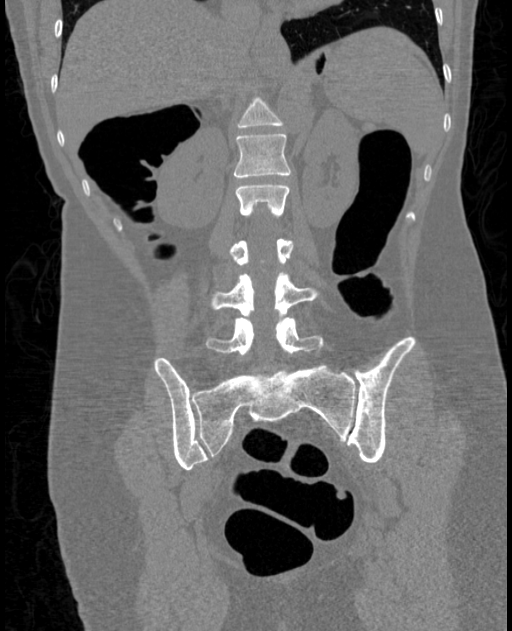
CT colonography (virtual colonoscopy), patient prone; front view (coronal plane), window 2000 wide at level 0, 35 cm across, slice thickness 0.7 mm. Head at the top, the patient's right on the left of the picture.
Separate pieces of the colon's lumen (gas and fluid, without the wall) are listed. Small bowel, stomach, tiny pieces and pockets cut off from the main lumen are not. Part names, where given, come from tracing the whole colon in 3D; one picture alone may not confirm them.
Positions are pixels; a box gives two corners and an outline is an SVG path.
8 separate pieces of colon lumen.
1. Hepatic flexure running into the ascending colon, on the patient's right: outline M177 105L187 106L199 125L169 153H161L158 166L138 160L151 173L143 180L155 181L156 188L152 200L139 198L131 208L133 212L150 208L151 221H136L87 172L79 149L92 129L104 120L150 114Z; 4.0 cm wide; gas-filled, no fluid.
2. Ascending colon, on the patient's right: x1=160 y1=245 x2=173 y2=257; 0.8 cm wide; no fluid.
3. Rectum, near the midline: x1=225 y1=510 x2=312 y2=575; 3.7 cm wide; gas only.
4. Sigmoid colon, on the patient's left: outline M260 470L275 471L283 478H292L302 484H330L339 500L345 499L348 492L352 499L351 522L338 536L322 539L317 536L313 523L304 526L265 505L244 499L235 489L237 479Z; 2.7 cm wide; no fluid.
5. Sigmoid colon, near the midline: x1=243 y1=429 x2=286 y2=461; 1.9 cm wide; no fluid.
6. Rectosigmoid region: x1=291 y1=444 x2=327 y2=476; 2.0 cm wide; gas-filled, no fluid.
7. Descending colon, on the patient's left: outline M377 131H393L405 140L410 154L408 184L401 208L374 263L353 273L340 274L333 270L337 229L359 191L360 143L365 135Z; 3.5 cm wide; no fluid.
8. Descending colon, on the patient's left: x1=338 y1=274 x2=390 y2=315; 2.5 cm wide; no fluid.